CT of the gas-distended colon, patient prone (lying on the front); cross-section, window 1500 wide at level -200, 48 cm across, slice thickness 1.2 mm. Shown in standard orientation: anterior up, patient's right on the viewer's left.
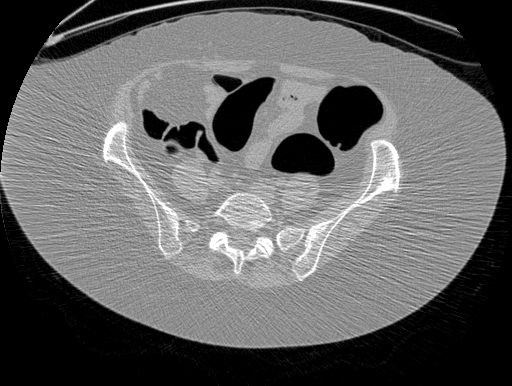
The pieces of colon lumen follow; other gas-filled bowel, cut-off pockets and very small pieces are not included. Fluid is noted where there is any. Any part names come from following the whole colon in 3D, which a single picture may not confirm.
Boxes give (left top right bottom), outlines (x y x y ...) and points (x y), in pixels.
The slice lies about 3 cm below the top of the iliac crests. Colon lumen: 3 pieces.
1. Loop of colon, near the midline: outline (261 78 272 78 271 88 255 110 246 141 239 149 231 150 216 138 213 129 214 117 229 95); 3.6 cm wide.
2. Loop of colon, on the patient's left: (272 134 333 174); 3.5 cm wide.
3. Loop of colon, on the patient's left: (317 86 382 150); 4.7 cm wide.